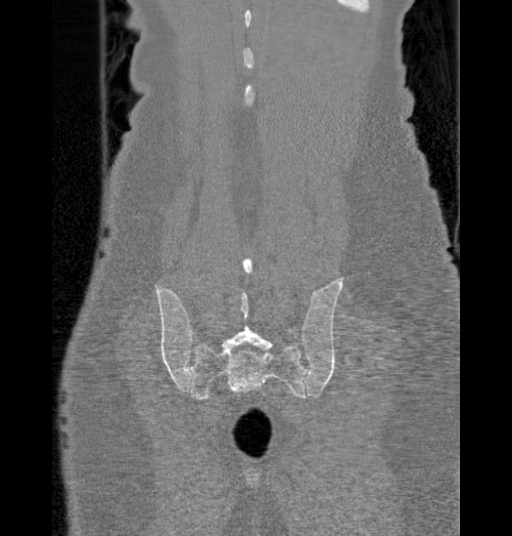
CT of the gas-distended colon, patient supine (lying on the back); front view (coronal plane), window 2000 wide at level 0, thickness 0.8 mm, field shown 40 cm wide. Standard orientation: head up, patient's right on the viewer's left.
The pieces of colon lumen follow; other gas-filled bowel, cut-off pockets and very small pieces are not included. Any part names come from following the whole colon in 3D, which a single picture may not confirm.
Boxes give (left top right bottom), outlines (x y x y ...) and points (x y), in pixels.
One piece of colon lumen.
| Part | Side | Place | Width | Content |
| --- | --- | --- | --- | --- |
| rectum | near the midline | (234 410 270 456) | 2.7 cm | filled with gas |